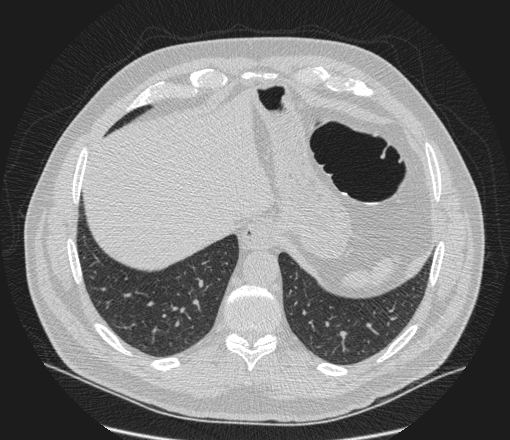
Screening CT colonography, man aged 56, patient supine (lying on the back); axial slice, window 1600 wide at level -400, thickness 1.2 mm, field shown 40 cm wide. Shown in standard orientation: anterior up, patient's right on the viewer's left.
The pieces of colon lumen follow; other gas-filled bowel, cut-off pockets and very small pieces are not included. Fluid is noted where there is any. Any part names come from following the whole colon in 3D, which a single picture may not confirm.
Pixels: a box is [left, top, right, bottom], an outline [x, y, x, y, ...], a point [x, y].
Height: about 21 cm above the top of the iliac crests. Colon lumen: one piece.
1. Left colic (splenic) flexure, on the patient's left: outline [329, 122, 382, 139, 386, 143, 379, 155, 382, 160, 390, 146, 396, 151, 397, 162, 403, 162, 404, 172, 392, 194, 381, 200, 366, 201, 338, 188, 333, 173, 327, 172, 325, 164, 317, 161, 310, 145, 315, 130]; 4.0 cm wide; gas, with bright residue at its wall.